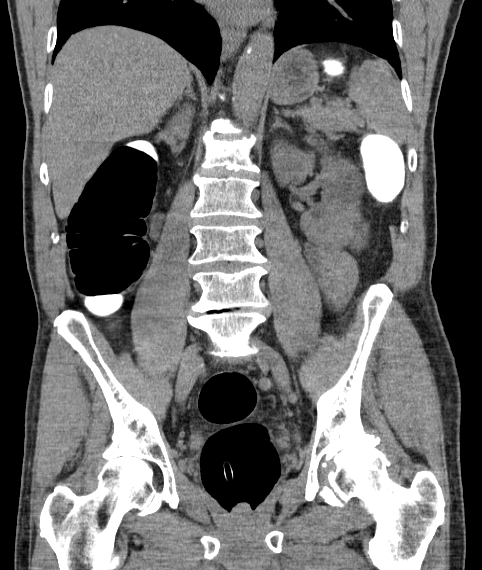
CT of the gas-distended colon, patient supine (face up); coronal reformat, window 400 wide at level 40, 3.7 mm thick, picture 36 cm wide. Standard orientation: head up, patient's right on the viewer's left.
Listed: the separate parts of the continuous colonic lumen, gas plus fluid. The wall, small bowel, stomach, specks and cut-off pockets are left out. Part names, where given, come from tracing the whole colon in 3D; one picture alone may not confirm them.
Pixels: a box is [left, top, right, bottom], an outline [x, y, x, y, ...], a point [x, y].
7 separate pieces of colon lumen.
1. Ascending colon near the right colic (hepatic) flexure, on the patient's right: [67, 148, 155, 294]; 4.5 cm wide; gas, with bright residue at its wall.
2. Ascending colon, on the patient's right: [87, 295, 120, 313]; 1.3 cm wide; fluid-filled, almost no gas, tagged (1290 HU).
3. Right colic (hepatic) flexure running into the ascending colon, on the patient's right: [132, 141, 154, 156]; 0.7 cm wide; fluid-filled, almost no gas, contrast-tagged, about 1100 HU.
4. Rectosigmoid region, near the midline: [199, 374, 255, 421]; 3.4 cm wide; gas only.
5. Rectum, near the midline: [202, 426, 278, 509] (without the non-lumen island at outline [223, 456, 228, 457, 234, 465, 235, 481, 232, 487, 228, 486, 225, 483, 220, 469, 221, 459]); 3.3 cm wide; gas only.
6. Splenic flexure, on the patient's left: [328, 62, 340, 72]; 0.7 cm wide; filled with fluid, tagged bright, near 430 HU.
7. Descending colon, on the patient's left: [362, 136, 403, 200]; 2.8 cm wide; fluid-filled, almost no gas, tagged (1140 HU).